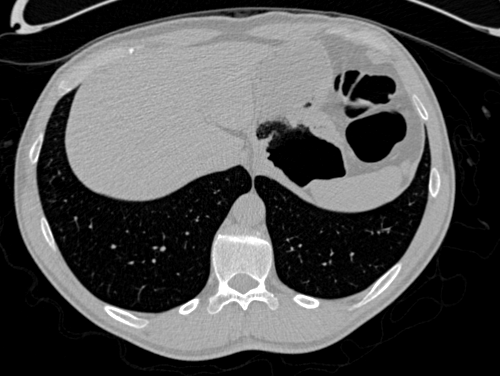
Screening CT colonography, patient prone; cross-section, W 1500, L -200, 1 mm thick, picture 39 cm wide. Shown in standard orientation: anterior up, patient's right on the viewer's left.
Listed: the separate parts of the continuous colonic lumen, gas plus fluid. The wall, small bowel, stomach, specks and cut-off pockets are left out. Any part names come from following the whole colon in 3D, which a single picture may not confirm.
Pixels: a box is [left, top, right, bottom], an outline [x, y, x, y, ...], a point [x, y].
Level: about 17 cm above the iliac crests. The open lumen of the colon shows in 4 places.
1. Splenic flexure running into the transverse colon, on the patient's left: [343, 71, 358, 94]; 0.8 cm wide; gas-filled, no fluid.
2. Splenic flexure, on the patient's left: [346, 107, 365, 116]; 0.6 cm wide; no fluid.
3. Descending colon running into the splenic flexure, on the patient's left: [346, 112, 405, 161]; 3.3 cm wide; gas-filled, no fluid.
4. Splenic flexure, on the patient's left: [351, 75, 394, 103]; 2.0 cm wide; gas only.
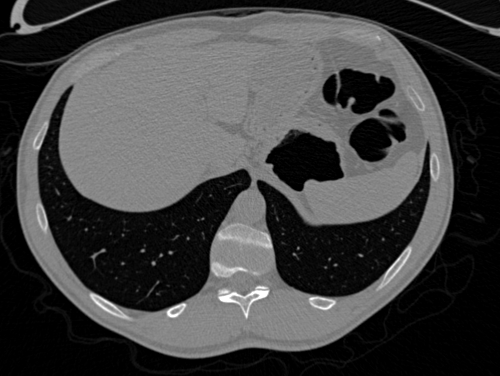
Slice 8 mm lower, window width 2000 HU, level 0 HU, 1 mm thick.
3 separate pieces of colon lumen.
1. Transverse colon near the splenic flexure, on the patient's left: [323, 75, 335, 103]; 1.0 cm wide; filled with gas.
2. Splenic flexure running into the transverse colon, on the patient's left: outline [344, 69, 371, 74, 377, 83, 380, 82, 381, 77, 388, 78, 393, 84, 393, 92, 376, 103, 372, 109, 365, 112, 358, 113, 352, 110, 352, 105, 356, 102, 356, 99, 351, 95, 347, 98, 343, 107, 337, 97, 342, 86, 340, 72]; 2.1 cm wide; no fluid.
3. Descending colon near the splenic flexure, on the patient's left: outline [367, 119, 377, 120, 390, 131, 391, 128, 388, 124, 403, 125, 404, 138, 399, 141, 392, 134, 388, 133, 390, 144, 379, 149, 384, 156, 377, 160, 363, 159, 350, 144, 351, 134, 356, 126]; 2.5 cm wide; no fluid.
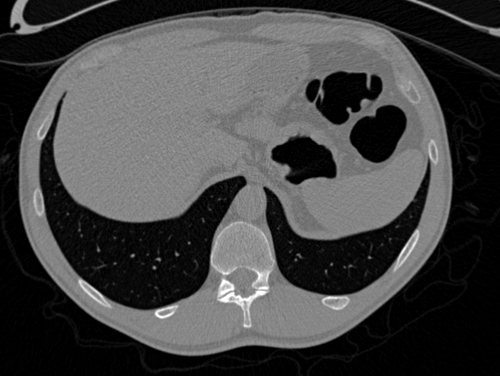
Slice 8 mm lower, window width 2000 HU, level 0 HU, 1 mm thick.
Colon lumen: 3 pieces.
1. Transverse colon, on the patient's left: [306, 80, 319, 101]; 0.9 cm wide; no fluid.
2. Transverse colon near the splenic flexure, on the patient's left: outline [338, 72, 364, 73, 365, 87, 368, 90, 371, 89, 372, 76, 376, 76, 380, 79, 381, 89, 372, 99, 363, 97, 359, 101, 357, 111, 352, 111, 352, 108, 347, 106, 345, 108, 347, 118, 341, 123, 334, 123, 319, 110, 316, 102, 319, 96, 321, 104, 323, 101, 324, 80]; 2.7 cm wide; filled with gas.
3. Descending colon near the splenic flexure, on the patient's left: [350, 106, 405, 161]; 3.3 cm wide; filled with gas.